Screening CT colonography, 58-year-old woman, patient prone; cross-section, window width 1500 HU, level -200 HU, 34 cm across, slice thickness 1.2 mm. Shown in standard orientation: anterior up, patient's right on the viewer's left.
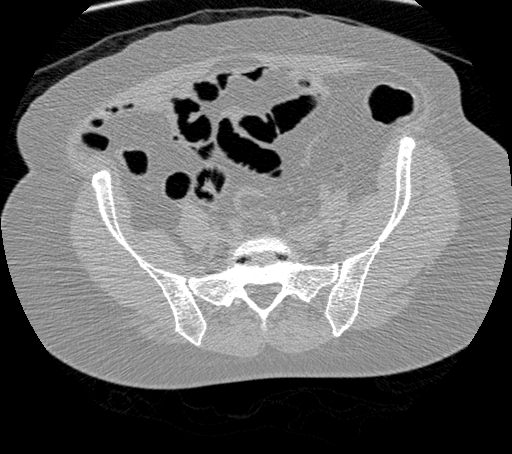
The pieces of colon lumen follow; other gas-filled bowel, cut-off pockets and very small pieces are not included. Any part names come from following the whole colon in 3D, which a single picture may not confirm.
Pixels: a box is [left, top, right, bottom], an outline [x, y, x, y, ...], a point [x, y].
Level: about 4 cm below the top of the iliac crests. The open lumen of the colon shows in one place.
1. Colonic loop, on the patient's left: [369, 85, 412, 123]; 2.1 cm wide; no fluid.